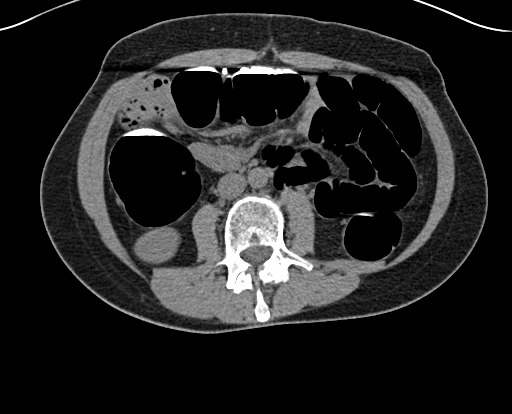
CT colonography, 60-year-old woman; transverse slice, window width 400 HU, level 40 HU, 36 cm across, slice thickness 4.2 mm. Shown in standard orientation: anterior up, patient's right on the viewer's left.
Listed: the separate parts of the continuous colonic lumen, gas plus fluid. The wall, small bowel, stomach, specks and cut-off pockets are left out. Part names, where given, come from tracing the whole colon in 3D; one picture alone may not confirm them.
In pixels: boxes by their left, top, right and bottom edges, outlines as x,y pairs in turn, points as (x, y).
Position: prone (face down), as the fluid layers on the anterior side.
Level: about 4 cm above the top of the iliac crests. Colon lumen: 4 pieces.
| Part | Side | Place | Width | Content |
| --- | --- | --- | --- | --- |
| ascending colon near the right colic (hepatic) flexure | on the patient's right | (l=110, t=130, r=198, b=225) | 4.8 cm | under 5% fluid, contrast-tagged, about 860 HU, up to 5 mm deep, fluid at (l=125, t=130, r=161, b=136) |
| transverse colon | on the patient's right | (l=172, t=67, r=219, b=126) | 3.0 cm | about 5% fluid, tagged bright, near 620 HU, up to 6 mm deep, fluid at (l=192, t=67, r=218, b=74) |
| transverse colon | near the midline | (l=222, t=67, r=301, b=124) | 3.2 cm | about 10% fluid, tagged (1260 HU), up to 7 mm deep, fluid at (l=234, t=67, r=294, b=76) |
| descending colon | on the patient's left | (l=346, t=216, r=398, b=258) | 2.8 cm | gas-filled, no fluid |
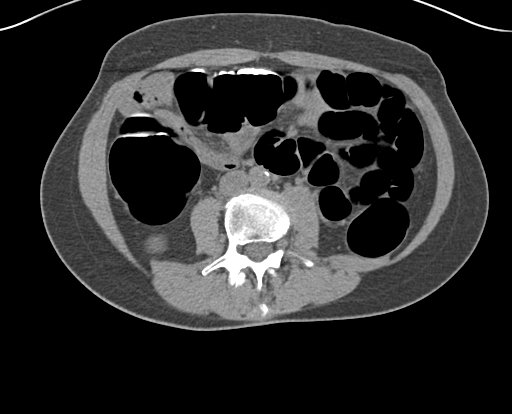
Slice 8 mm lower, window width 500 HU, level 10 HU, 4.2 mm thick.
6 separate pieces of colon lumen.
| Part | Side | Place | Width | Content |
| --- | --- | --- | --- | --- |
| ascending colon near the right colic (hepatic) flexure | on the patient's right | (l=110, t=133, r=198, b=223) | 5.1 cm | gas-filled, no fluid |
| cecum | on the patient's right | (l=125, t=118, r=150, b=129) | 0.8 cm | gas only |
| transverse colon | on the patient's right | (l=175, t=69, r=206, b=118) | 2.1 cm | filled with gas |
| transverse colon | near the midline | (l=205, t=69, r=281, b=131) | 3.4 cm | about 5% fluid, tagged bright, near 1250 HU, up to 5 mm deep, fluid at (l=226, t=69, r=271, b=75) |
| transverse colon | near the midline | (l=285, t=79, r=294, b=96) | 0.6 cm | gas only |
| descending colon | on the patient's left | (l=348, t=200, r=407, b=255) | 3.2 cm | no fluid |
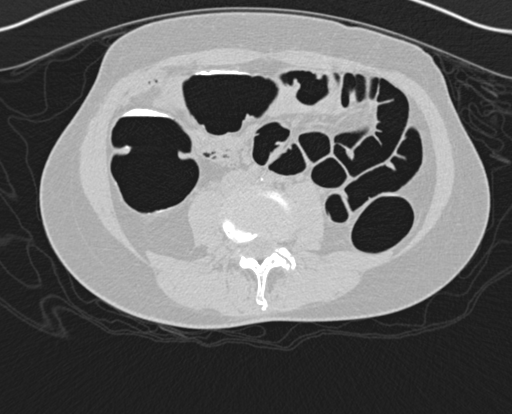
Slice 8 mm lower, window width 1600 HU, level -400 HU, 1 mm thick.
The open lumen of the colon shows in 3 places.
| Part | Side | Place | Width | Content |
| --- | --- | --- | --- | --- |
| cecum near the ascending colon | on the patient's right | (l=111, t=109, r=198, b=211) | 4.6 cm | fluid fills about 5%, tagged bright, near 1110 HU, up to 6 mm deep, fluid at (l=123, t=109, r=167, b=117) |
| transverse colon | near the midline | (l=183, t=70, r=276, b=134) | 4.1 cm | under 5% fluid, tagged (680 HU), up to 4 mm deep, fluid at (l=196, t=70, r=225, b=75) |
| descending colon | on the patient's left | (l=352, t=197, r=413, b=252) | 3.3 cm | gas-filled, no fluid |